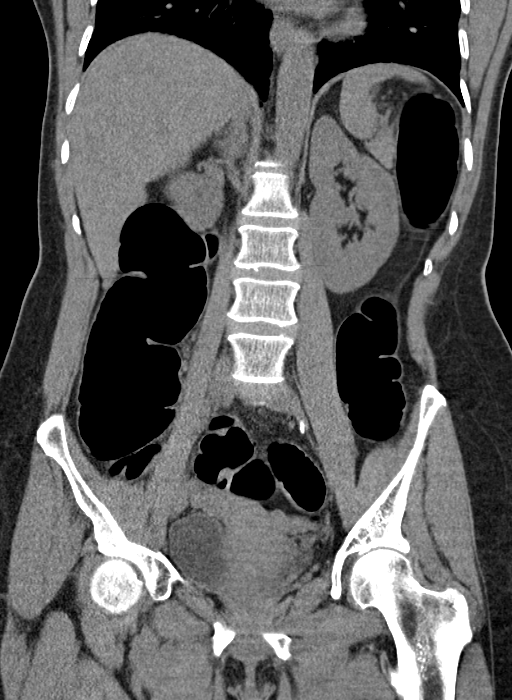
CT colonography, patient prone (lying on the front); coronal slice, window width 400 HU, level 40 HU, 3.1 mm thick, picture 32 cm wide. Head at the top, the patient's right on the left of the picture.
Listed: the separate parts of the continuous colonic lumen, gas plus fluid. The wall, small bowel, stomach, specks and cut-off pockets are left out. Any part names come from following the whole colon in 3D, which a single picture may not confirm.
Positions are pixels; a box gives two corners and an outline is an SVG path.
The open lumen of the colon shows in 7 places.
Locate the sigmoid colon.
Near the midline, outline M235 429L241 431L248 441L251 448L249 455L235 465L225 464L221 466L216 472L215 478L211 481L202 478L196 470L198 458L205 455L202 441L207 436L223 439L229 431Z, 1.8 cm wide, no fluid; near the midline, x1=232 y1=462 x2=271 y2=496, 1.8 cm wide, gas-filled, no fluid; near the midline, outline M281 445L293 447L302 453V457L306 458L319 473L324 492L317 507L303 506L286 487L285 481L280 478L270 454L273 449Z, 2.1 cm wide, no fluid.
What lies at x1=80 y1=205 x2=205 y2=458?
Stretch from the right colic (hepatic) flexure to the cecum-ascending junction, 5.3 cm wide, gas-filled, no fluid.
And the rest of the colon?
Cecum, on the patient's right, x1=127 y1=445 x2=155 y2=475, 0.8 cm wide, no fluid.
Descending colon near the sigmoid colon, on the patient's left, x1=337 y1=299 x2=403 y2=437, 3.2 cm wide, no fluid.
Descending colon running into the left colic (splenic) flexure, on the patient's left, x1=399 y1=99 x2=456 y2=220, 3.6 cm wide, no fluid.